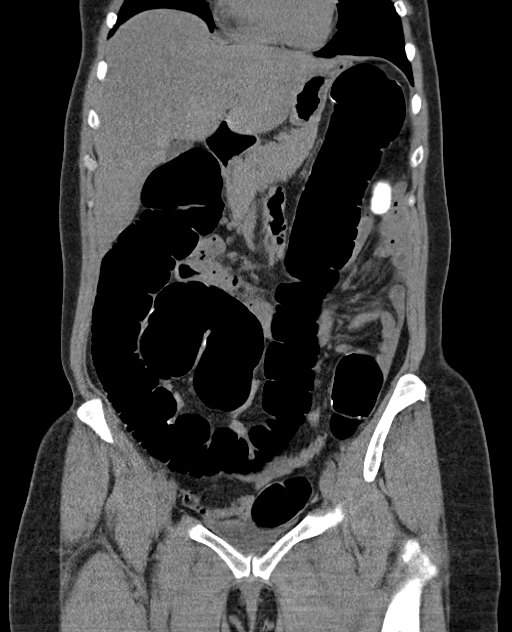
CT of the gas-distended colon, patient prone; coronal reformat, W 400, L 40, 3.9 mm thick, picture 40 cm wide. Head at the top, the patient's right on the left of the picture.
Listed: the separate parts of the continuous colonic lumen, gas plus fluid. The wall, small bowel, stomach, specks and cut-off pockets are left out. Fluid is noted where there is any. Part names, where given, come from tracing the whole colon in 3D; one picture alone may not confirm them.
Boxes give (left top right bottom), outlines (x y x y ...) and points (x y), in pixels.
Colon lumen: 9 pieces.
| Part | Side | Place | Width | Content |
| --- | --- | --- | --- | --- |
| transverse colon | on the patient's right | outline (216 208 219 217 208 232 187 224 197 237 186 255 168 253 173 265 165 267 168 277 161 287 145 292 150 304 135 322 131 351 156 379 149 393 162 388 174 401 167 427 195 416 208 427 200 445 206 452 218 431 245 445 240 466 183 470 145 446 110 400 94 361 94 307 103 259 123 231 145 223 147 211) | 4.4 cm | gas |
| stretch from the ascending colon to the cecum | on the patient's right | (142 283 262 410) | 4.2 cm | gas-filled; some tagged residue lies along the wall |
| transverse colon running into the hepatic flexure | on the patient's right | (143 149 222 206) | 3.9 cm | gas |
| splenic flexure running into the transverse colon | on the patient's left | outline (359 66 394 83 403 117 393 137 377 149 375 167 354 205 358 219 351 226 349 256 339 267 328 266 335 278 317 296 307 409 265 452 252 433 259 429 272 436 271 423 280 419 264 403 266 384 277 381 266 375 268 348 288 343 274 335 279 306 286 305 278 291 310 282 285 263 298 207 333 116 342 108 333 85) | 4.8 cm | gas |
| sigmoid colon | near the midline | (253 484 296 524) | 2.7 cm | gas |
| sigmoid colon | on the patient's left | outline (291 480 302 480 307 484 307 496 301 507 295 500 292 492 286 483) | 1.4 cm | gas |
| sigmoid colon near the descending colon | on the patient's left | (332 415 355 435) | 1.3 cm | gas |
| sigmoid-descending junction | on the patient's left | (333 354 381 415) | 3.5 cm | gas |
| descending colon | on the patient's left | (373 186 388 210) | 1.2 cm | fluid-filled, almost no gas, contrast-tagged, about 980 HU |